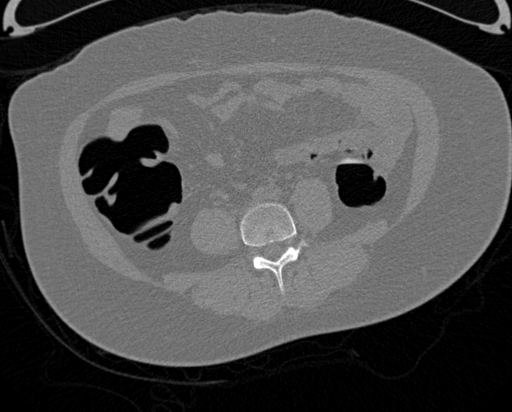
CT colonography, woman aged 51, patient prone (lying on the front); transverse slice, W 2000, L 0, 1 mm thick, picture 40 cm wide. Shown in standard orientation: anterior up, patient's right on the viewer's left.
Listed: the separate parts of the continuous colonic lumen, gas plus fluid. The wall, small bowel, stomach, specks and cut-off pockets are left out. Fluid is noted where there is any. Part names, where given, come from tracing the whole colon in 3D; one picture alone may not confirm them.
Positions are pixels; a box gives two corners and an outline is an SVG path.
Level: about 2 cm above the iliac crests. 4 separate pieces of colon lumen.
1. Cecum near the ascending colon, on the patient's right: outline M141 126H159L167 148L164 152L153 149L154 158L141 156L138 161L149 168L162 162L174 165L180 177L181 197L179 202L172 201L165 212L126 233L117 229L95 202L103 197L108 206L114 204L117 193L109 190L119 172L115 171L100 191L87 193L82 183L94 167L81 174L79 160L92 142L104 138L122 142Z; 4.0 cm wide.
2. Cecum-ascending junction, on the patient's right: outline M168 221L171 222V224L163 230L139 241L134 238L137 235Z; 0.5 cm wide.
3. Cecum-ascending junction, on the patient's right: x1=149 y1=234 x2=169 y2=248; 0.7 cm wide.
4. Descending colon, on the patient's left: x1=336 y1=164 x2=385 y2=206; 2.8 cm wide; gas-filled; some tagged residue lies along the wall.